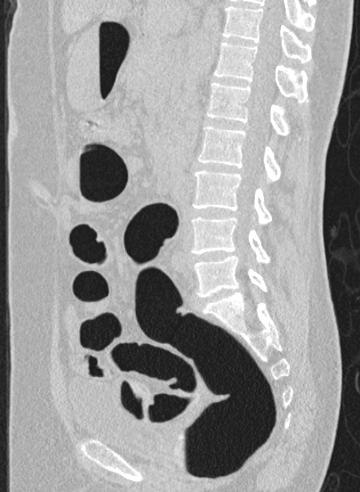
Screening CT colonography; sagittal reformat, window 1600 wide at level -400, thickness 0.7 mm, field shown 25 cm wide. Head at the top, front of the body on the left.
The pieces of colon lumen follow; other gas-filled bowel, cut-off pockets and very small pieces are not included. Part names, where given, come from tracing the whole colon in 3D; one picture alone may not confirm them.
In pixels: boxes by their left, top, right and bottom edges, outlines as x,y pairs in turn, points as (x, y).
Patient prone: fluid settles along the front wall.
The plane lies in the midline. 4 separate pieces of colon lumen.
1. Transverse colon: (l=62, t=145, r=127, b=203); 3.6 cm wide; 20% of it is fluid, not tagged, about 20 HU, up to 13 mm deep, fluid at (l=62, t=150, r=80, b=191).
2. Transverse colon: outline (102,23,116,23,122,26,128,35,127,48,112,86,106,96,104,98,102,96,98,101,97,108,91,112,76,111,90,103,89,72,93,67,90,38,95,26); 2.6 cm wide; about 35% fluid, not tagged, about 40 HU, fluid at outline (96,25,100,25,99,80,101,99,98,101,98,106,94,111,76,111,85,108,90,103,91,92,89,90,89,72,93,67,91,62,92,46,90,38).
3. Sigmoid colon: (l=124, t=204, r=177, b=262); 2.7 cm wide; gas-filled, no fluid.
4. Rectum near the sigmoid colon: outline (151,268,164,273,177,290,181,304,176,313,182,317,191,313,225,331,243,347,269,385,274,424,265,441,230,473,214,477,194,475,186,463,179,467,173,459,180,450,182,435,187,451,189,427,211,404,231,395,213,392,191,357,168,342,154,340,140,326,136,314,137,280,140,272); 4.5 cm wide; under 5% fluid, near 100 HU, up to 10 mm deep, fluid at (l=173, t=435, r=186, b=467).